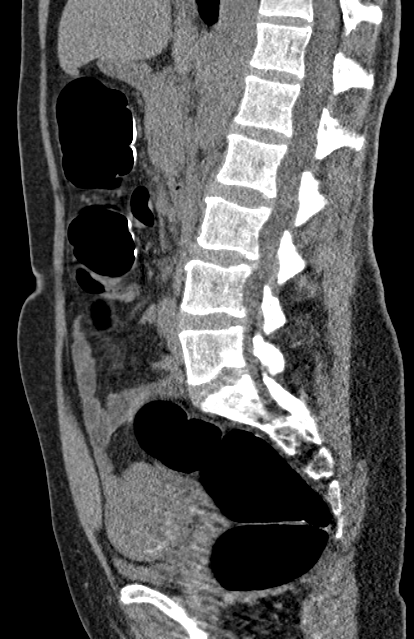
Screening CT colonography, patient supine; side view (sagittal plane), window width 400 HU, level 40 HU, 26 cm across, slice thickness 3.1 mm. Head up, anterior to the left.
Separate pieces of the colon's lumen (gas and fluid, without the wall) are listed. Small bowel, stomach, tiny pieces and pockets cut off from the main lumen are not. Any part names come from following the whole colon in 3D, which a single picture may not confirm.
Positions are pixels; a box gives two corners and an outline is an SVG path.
The plane lies in the midline. 5 separate pieces of colon lumen.
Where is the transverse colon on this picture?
Transverse colon running into the right colic (hepatic) flexure, x1=58 y1=79 x2=136 y2=186, 4.2 cm wide, a little fluid, tagged (730 HU), up to 4 mm deep, fluid at x1=130 y1=147 x2=136 y2=157; x1=69 y1=208 x2=136 y2=272, 3.5 cm wide, a little fluid, fluid at x1=126 y1=218 x2=133 y2=239.
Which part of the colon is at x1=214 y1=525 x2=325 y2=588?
Rectum near the sigmoid colon, 3.9 cm wide, gas only.
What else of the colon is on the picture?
Sigmoid colon, outline M159 403L179 408L185 422L206 423L218 431L213 447L193 470L169 465L142 443L137 429L138 417L143 409Z, 3.0 cm wide, filled with gas.
Rectosigmoid region, outline M236 431L246 432L268 446L318 497L330 522L317 523L306 518L239 521L230 517L206 484L204 471L226 437Z, 4.6 cm wide, gas-filled, no fluid.